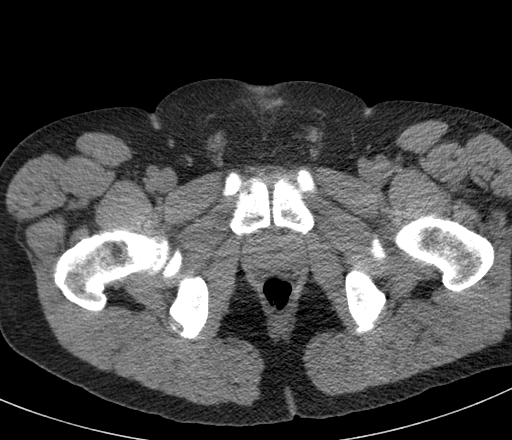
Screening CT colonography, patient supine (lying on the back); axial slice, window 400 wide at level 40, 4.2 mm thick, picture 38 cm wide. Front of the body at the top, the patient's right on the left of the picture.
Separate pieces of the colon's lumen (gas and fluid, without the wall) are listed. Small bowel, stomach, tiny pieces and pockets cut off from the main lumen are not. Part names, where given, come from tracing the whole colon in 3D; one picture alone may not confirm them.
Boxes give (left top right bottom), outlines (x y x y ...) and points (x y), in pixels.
Height: about 18 cm below the iliac crests. One piece of colon lumen.
1. Rectum: outline (274 280 278 283 287 284 289 286 289 292 284 297 285 299 282 304 282 299 279 295 275 294 270 296 265 291 265 285 268 282); 1.1 cm wide; gas only.